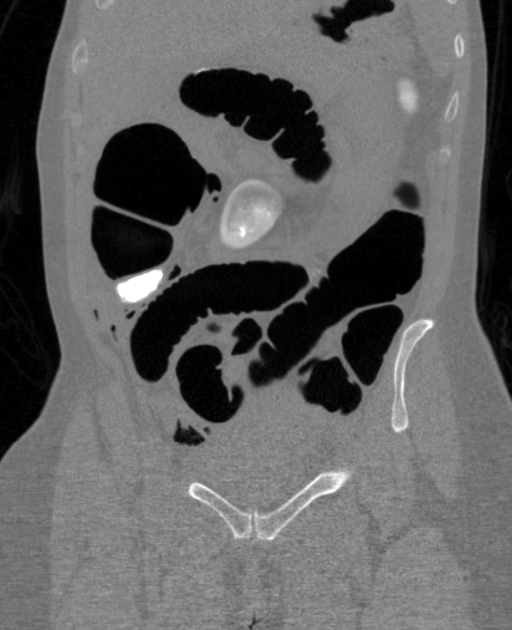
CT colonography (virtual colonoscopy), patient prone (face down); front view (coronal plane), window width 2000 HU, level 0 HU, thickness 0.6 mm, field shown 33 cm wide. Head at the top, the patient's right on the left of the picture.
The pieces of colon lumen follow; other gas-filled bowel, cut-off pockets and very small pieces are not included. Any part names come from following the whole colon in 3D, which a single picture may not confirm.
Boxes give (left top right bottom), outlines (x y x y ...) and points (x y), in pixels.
Colon lumen: 10 pieces.
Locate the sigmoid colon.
On the patient's right, outline (249 261 300 266 307 280 291 297 271 309 214 313 207 307 206 315 197 315 171 345 163 373 154 380 143 377 135 363 131 340 149 305 197 270 211 265 244 265), 3.1 cm wide, gas only; near the midline, (217 179 281 248), 3.4 cm wide, fluid-filled, almost no gas, tagged (380 HU); on the patient's left, outline (334 357 338 359 345 371 346 380 351 385 356 385 360 392 356 406 347 412 343 412 341 407 331 411 320 402 309 401 305 396 304 388 310 380 314 366 310 364 308 368 300 371 302 367 312 360 328 361), 2.5 cm wide, gas-filled, no fluid.
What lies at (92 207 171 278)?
Upper cecum or lowest ascending colon, 3.5 cm wide, gas-filled, no fluid.
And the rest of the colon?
Cecum, on the patient's right, outline (138 125 170 129 204 172 218 179 220 188 210 192 205 183 196 206 192 211 187 206 174 224 117 206 95 192 97 168 107 144 124 129), 5.7 cm wide, gas only.
Upper cecum or lowest ascending colon, on the patient's right, outline (160 268 162 270 162 277 157 287 142 300 138 300 137 302 123 302 120 296 116 293 116 284 121 281 146 273 149 270), 1.5 cm wide, fluid-filled, almost no gas, contrast-tagged, about 2050 HU.
Transverse colon, on the patient's right, outline (204 345 215 347 220 354 219 363 214 369 220 371 219 377 225 387 227 400 233 400 235 387 241 395 233 414 223 421 208 420 200 415 184 399 181 391 176 370 178 362 192 347), 2.6 cm wide, gas-filled, no fluid.
Transverse colon near the hepatic flexure, across the midline, outline (231 68 266 76 271 82 286 81 292 92 307 95 311 104 303 114 315 113 314 124 322 129 321 150 328 158 327 167 318 177 300 175 293 163 297 158 282 157 275 150 273 143 284 127 269 138 254 137 245 130 250 115 240 125 233 125 223 111 203 114 182 100 181 87 187 77), 3.0 cm wide, gas-filled, no fluid.
Transverse colon, on the patient's left, outline (391 210 420 218 423 246 419 277 407 292 396 293 391 300 356 307 325 326 306 353 284 374 255 382 250 367 254 362 265 364 261 346 267 344 277 350 268 334 271 322 292 304 307 305 310 291 319 289 321 281 329 278 331 261), 4.4 cm wide, filled with gas.
Junction of the sigmoid and descending colon, on the patient's left, outline (388 305 400 310 401 320 381 355 372 381 366 384 347 359 342 339 354 317 364 311), 2.8 cm wide, gas only.